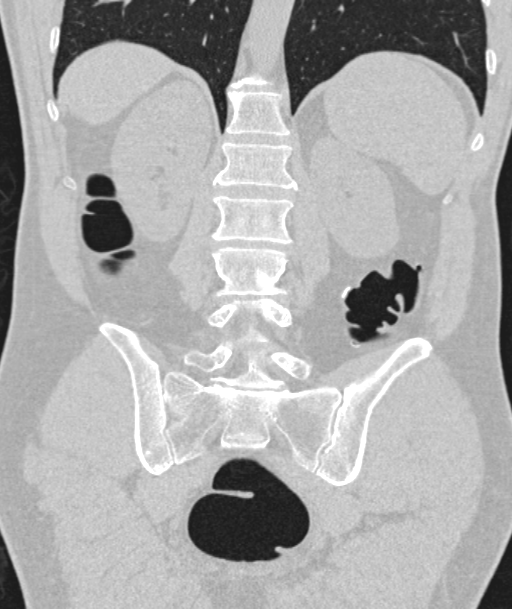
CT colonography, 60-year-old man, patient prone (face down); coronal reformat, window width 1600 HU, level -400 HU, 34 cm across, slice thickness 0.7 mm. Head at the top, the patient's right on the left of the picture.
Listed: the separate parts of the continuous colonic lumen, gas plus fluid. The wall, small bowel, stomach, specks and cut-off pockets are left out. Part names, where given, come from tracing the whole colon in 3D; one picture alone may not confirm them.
Boxes give (left top right bottom), outlines (x y x y ...) and points (x y), in pixels.
4 separate pieces of colon lumen.
1. Ascending colon near the right colic (hepatic) flexure, on the patient's right: (83 200 131 251); 2.7 cm wide; filled with gas.
2. Ascending colon near the right colic (hepatic) flexure, on the patient's right: (87 175 113 195); 1.3 cm wide; filled with gas.
3. Rectum, across the midline: (189 460 308 561); 4.1 cm wide; filled with gas.
4. Descending colon, on the patient's left: outline (398 260 413 270 420 267 416 273 412 306 406 312 404 296 397 292 393 298 398 310 389 304 385 308 396 317 395 321 390 324 382 319 381 326 375 328 377 335 359 341 351 330 361 327 347 318 351 310 346 299 353 289 360 288 363 279 371 272 391 279 393 264); 2.4 cm wide; gas, with bright residue at its wall.